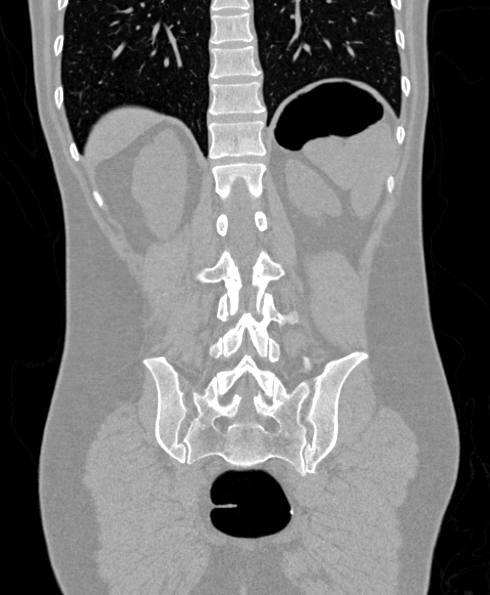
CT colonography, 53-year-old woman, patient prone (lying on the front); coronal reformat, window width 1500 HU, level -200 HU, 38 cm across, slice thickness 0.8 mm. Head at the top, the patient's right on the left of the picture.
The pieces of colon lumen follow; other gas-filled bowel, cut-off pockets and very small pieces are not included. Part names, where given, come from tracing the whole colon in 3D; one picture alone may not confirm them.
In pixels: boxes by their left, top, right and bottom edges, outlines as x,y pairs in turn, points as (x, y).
One piece of colon lumen.
1. Rectum near the sigmoid colon, near the midline: (l=211, t=470, r=290, b=537); 3.9 cm wide; no fluid.